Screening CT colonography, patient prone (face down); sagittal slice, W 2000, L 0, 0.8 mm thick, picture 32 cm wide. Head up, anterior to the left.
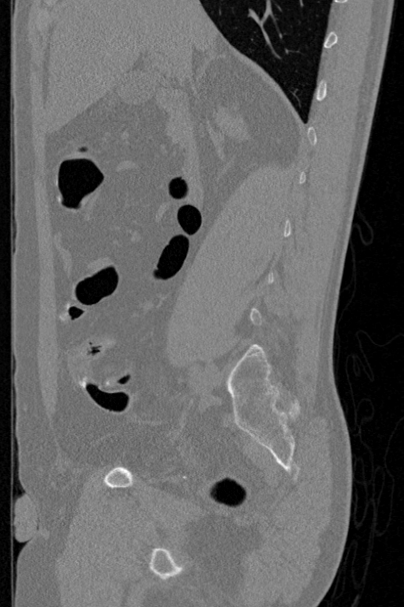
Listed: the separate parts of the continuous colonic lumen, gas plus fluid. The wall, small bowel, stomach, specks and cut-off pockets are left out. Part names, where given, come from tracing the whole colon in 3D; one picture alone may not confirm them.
Positions are pixels; a box gives two corners and an outline is an SVG path.
The plane lies 4 cm right of the midline. Colon lumen: 2 pieces.
Transverse colon at x1=55 y1=160 x2=102 y2=207: 2.8 cm wide, almost all gas. Rectum at x1=214 y1=479 x2=244 y2=505: 1.8 cm wide, filled with gas.